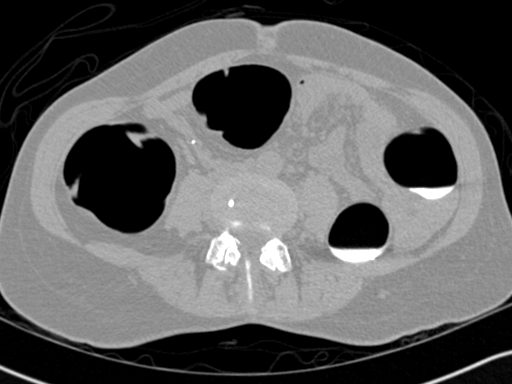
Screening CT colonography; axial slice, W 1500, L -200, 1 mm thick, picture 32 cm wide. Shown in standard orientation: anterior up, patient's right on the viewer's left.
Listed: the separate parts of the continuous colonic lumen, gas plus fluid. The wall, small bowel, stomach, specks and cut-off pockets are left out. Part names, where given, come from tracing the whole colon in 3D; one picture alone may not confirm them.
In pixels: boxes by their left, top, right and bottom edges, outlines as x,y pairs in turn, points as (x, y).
Position: supine (lying on the back), as the fluid layers on the back side.
The slice lies about 1 cm above the top of the iliac crests. 4 separate pieces of colon lumen.
Colonic loop, on the patient's right, at (l=64, t=124, r=174, b=232): 5.0 cm wide, gas only. Colonic loop, near the midline, at (l=193, t=65, r=290, b=148): 4.4 cm wide, gas-filled, no fluid. Colonic loop, on the patient's left, at (l=329, t=203, r=387, b=262): 3.3 cm wide, fluid fills about 25%, contrast-tagged, about 950 HU, up to 11 mm deep, fluid at (l=331, t=245, r=383, b=262). Colonic loop, on the patient's left, at (l=384, t=129, r=456, b=198): 3.7 cm wide, about 10% fluid, tagged bright, near 880 HU, up to 9 mm deep, fluid at (l=406, t=184, r=452, b=198).
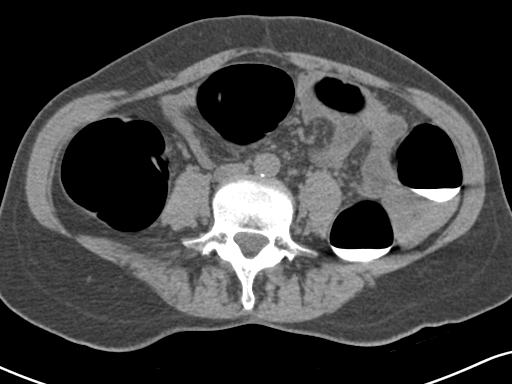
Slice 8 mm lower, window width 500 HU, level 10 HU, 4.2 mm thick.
Colon lumen: 5 pieces.
Colonic loop, on the patient's right, at (l=62, t=119, r=165, b=229): 5.2 cm wide, filled with gas. Colonic loop, near the midline, at (l=200, t=65, r=293, b=141): 3.8 cm wide, filled with gas. Colonic loop, on the patient's left, at (l=319, t=80, r=358, b=108): 1.4 cm wide, no fluid. Colonic loop, on the patient's left, at (l=331, t=203, r=391, b=260): 3.0 cm wide, fluid fills about 25%, tagged (780 HU), up to 10 mm deep, fluid at (l=332, t=245, r=389, b=260). Colonic loop, on the patient's left, at (l=403, t=125, r=460, b=200): 3.3 cm wide, 15% of it is fluid, contrast-tagged, about 900 HU, up to 9 mm deep, fluid at (l=410, t=186, r=458, b=200).
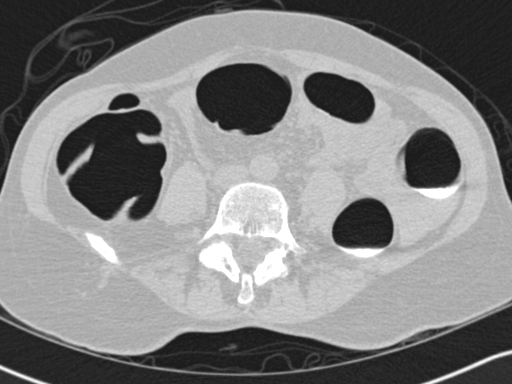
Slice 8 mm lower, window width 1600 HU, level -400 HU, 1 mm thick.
6 separate pieces of colon lumen.
Colonic loop, on the patient's right, at (l=57, t=110, r=165, b=219): 3.8 cm wide, filled with gas. Colonic loop, on the patient's right, at (l=109, t=94, r=138, b=109): 0.8 cm wide, gas only. Colonic loop, near the midline, at (l=197, t=64, r=290, b=133): 4.1 cm wide, gas only. Colonic loop, on the patient's left, at (l=304, t=73, r=373, b=122): 2.4 cm wide, filled with gas. Colonic loop, on the patient's left, at (l=333, t=199, r=392, b=256): 3.4 cm wide, fluid fills about 15%, contrast-tagged, about 550 HU, up to 7 mm deep, fluid at (l=339, t=245, r=384, b=256). Colonic loop, on the patient's left, at (l=405, t=129, r=459, b=198): 3.3 cm wide, about 15% fluid, tagged (930 HU), up to 10 mm deep, fluid at (l=411, t=183, r=457, b=198).